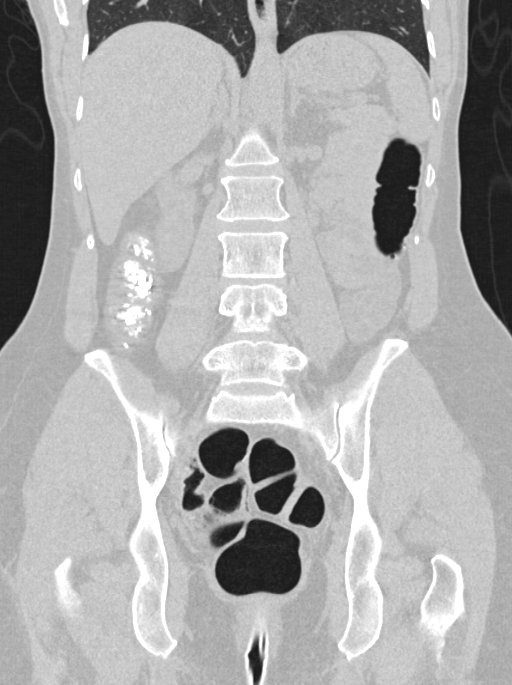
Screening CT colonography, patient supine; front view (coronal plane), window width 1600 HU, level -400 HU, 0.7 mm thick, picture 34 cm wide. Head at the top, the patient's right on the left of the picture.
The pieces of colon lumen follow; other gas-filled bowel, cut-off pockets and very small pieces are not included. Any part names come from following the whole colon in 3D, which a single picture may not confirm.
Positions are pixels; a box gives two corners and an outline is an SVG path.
8 separate pieces of colon lumen.
Ascending colon, on the patient's right, at x1=105 y1=229 x2=165 y2=339: 2.8 cm wide, fluid-filled, almost no gas, tagged (210 HU). Sigmoid colon, near the midline, at x1=199 y1=429 x2=247 y2=477: 2.5 cm wide, no fluid. Rectum near the sigmoid colon, near the midline, at outline M241 522L242 524L233 538L221 545H216L214 543L212 539L214 538L213 535L217 533L216 532L227 526L238 525Z: 0.9 cm wide, filled with gas. Rectum, near the midline, at x1=216 y1=520 x2=300 y2=594: 4.1 cm wide, gas only. Sigmoid colon, near the midline, at x1=250 y1=440 x2=293 y2=482: 2.2 cm wide, no fluid. Sigmoid colon, near the midline, at outline M292 474L294 475L292 489L278 512L272 513L261 509L256 501L255 493Z: 1.7 cm wide, gas only. Sigmoid colon, on the patient's left, at x1=290 y1=487 x2=323 y2=526: 1.9 cm wide, gas only. Descending colon, on the patient's left, at x1=373 y1=139 x2=419 y2=253: 2.7 cm wide, filled with gas.